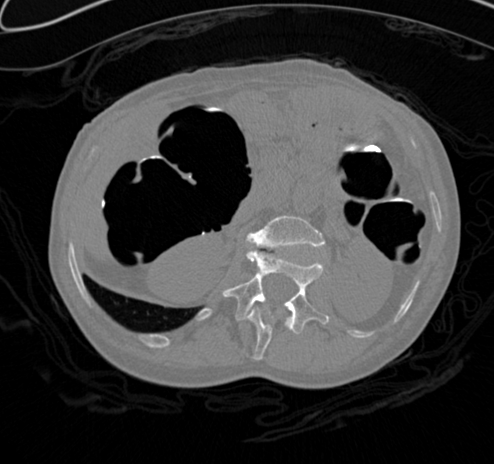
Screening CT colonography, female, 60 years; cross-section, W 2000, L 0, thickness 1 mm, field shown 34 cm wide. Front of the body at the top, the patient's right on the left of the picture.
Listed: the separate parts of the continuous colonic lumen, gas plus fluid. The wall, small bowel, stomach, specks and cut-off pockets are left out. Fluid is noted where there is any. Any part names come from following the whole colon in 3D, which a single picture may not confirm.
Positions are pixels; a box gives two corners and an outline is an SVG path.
Patient prone: fluid settles along the front wall.
Level: about 8 cm above the top of the iliac crests. The open lumen of the colon shows in 5 places.
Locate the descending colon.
On the patient's left, x1=345 y1=201 x2=363 y2=224, 1.2 cm wide; on the patient's left, outline M392 198L407 199L412 206V212L415 215L419 212L424 218L416 234V240L395 246L393 259L378 248L363 229L370 209Z, 3.1 cm wide; on the patient's left, x1=404 y1=243 x2=418 y2=262, 0.8 cm wide.
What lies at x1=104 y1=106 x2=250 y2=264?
Stretch from the transverse colon to the ascending colon, 4.9 cm wide, gas, with bright residue at its wall.
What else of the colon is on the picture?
Left colic (splenic) flexure running into the transverse colon, on the patient's left, x1=340 y1=145 x2=391 y2=198, 3.0 cm wide, about 10% fluid, tagged bright, near 960 HU, up to 6 mm deep, fluid at x1=344 y1=145 x2=381 y2=153.